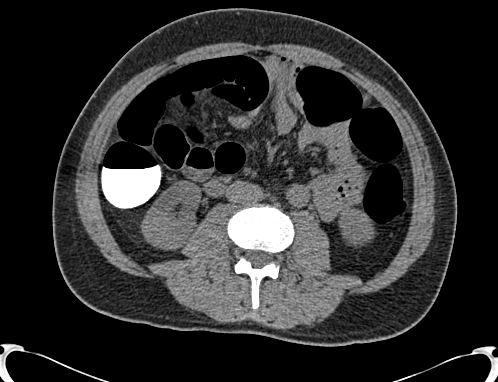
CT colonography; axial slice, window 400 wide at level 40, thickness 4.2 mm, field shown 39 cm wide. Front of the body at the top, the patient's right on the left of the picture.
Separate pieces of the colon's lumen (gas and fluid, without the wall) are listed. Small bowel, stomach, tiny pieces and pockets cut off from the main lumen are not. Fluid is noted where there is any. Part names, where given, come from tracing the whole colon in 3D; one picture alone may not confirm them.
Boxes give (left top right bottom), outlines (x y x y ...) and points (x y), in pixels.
Patient supine (lying on the back): fluid settles along the posterior wall.
Level: about 4 cm above the top of the iliac crests. Colon lumen: 4 pieces.
1. Colonic loop, on the patient's right: (104 143 158 208); 4.2 cm wide; about 70% fluid, tagged bright, near 850 HU, up to 34 mm deep, fluid at (104 165 158 208).
2. Colonic loop, on the patient's left: (298 68 360 123); 3.7 cm wide.
3. Colonic loop, on the patient's left: (350 109 400 158); 3.4 cm wide.
4. Colonic loop, on the patient's left: (365 168 403 218); 2.7 cm wide.